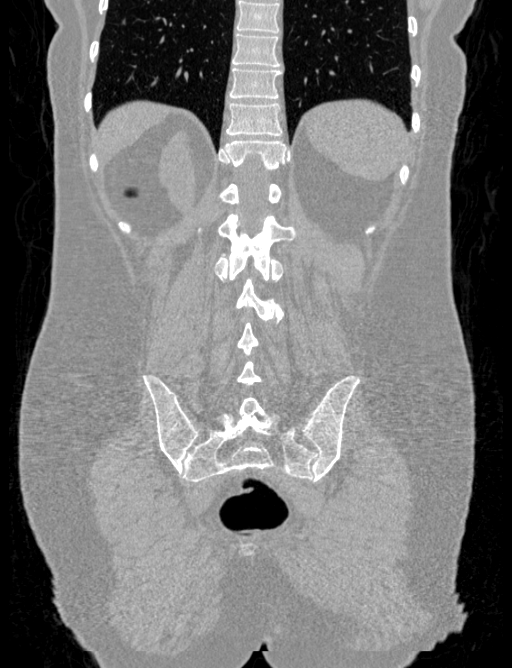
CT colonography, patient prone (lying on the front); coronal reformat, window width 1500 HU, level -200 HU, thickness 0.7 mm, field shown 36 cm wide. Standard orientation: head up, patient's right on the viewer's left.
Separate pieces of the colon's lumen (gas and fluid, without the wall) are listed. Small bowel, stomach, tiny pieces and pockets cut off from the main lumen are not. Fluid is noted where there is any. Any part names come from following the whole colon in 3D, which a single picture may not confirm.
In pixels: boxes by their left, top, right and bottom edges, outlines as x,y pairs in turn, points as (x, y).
Colon lumen: one piece.
1. Rectum near the sigmoid colon, near the midline: (l=220, t=479, r=287, b=529); 2.8 cm wide.